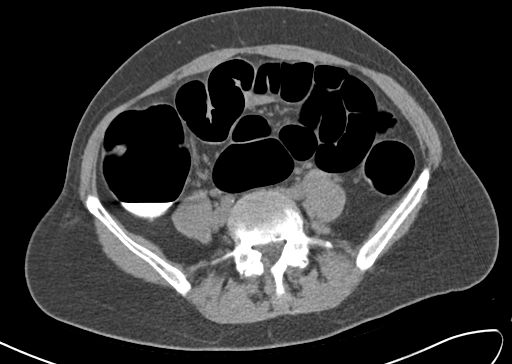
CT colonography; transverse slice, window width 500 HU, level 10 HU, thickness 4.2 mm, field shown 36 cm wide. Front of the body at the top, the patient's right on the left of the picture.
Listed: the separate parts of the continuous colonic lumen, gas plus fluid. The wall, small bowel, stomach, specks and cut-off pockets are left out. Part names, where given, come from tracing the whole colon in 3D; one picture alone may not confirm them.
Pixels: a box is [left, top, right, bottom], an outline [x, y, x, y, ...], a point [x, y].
Position: supine (lying on the back), as the fluid layers on the posterior side.
Level: about 1 cm below the iliac crests. 3 separate pieces of colon lumen.
1. Cecum near the ascending colon, on the patient's right: [105, 106, 189, 215]; 4.7 cm wide; fluid fills about 10%, contrast-tagged, about 670 HU, up to 11 mm deep, fluid at [122, 201, 171, 215].
2. Sigmoid colon, near the midline: [214, 140, 292, 191]; 3.1 cm wide; filled with gas.
3. Junction of the sigmoid and descending colon, on the patient's left: [366, 142, 412, 191]; 3.0 cm wide; gas only.